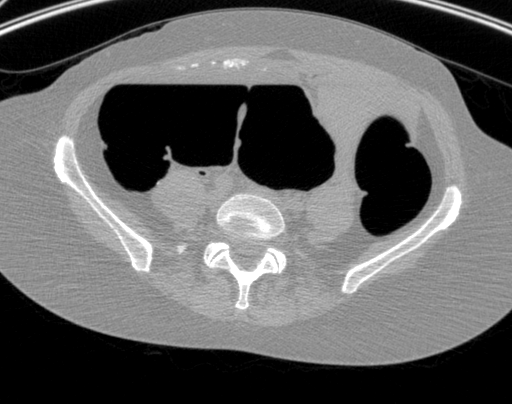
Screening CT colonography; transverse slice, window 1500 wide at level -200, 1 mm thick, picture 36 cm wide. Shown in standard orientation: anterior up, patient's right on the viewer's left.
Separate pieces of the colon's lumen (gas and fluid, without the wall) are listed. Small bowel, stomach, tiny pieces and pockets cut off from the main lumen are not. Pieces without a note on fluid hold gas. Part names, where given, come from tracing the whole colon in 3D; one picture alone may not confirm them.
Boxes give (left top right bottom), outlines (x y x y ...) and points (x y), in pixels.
Position: prone, as the fluid layers on the anterior side.
Level: about 2 cm below the iliac crests. The open lumen of the colon shows in 2 places.
1. Colon, across the midline: (98 60 333 190); 6.2 cm wide; fluid fills about 15%, untagged (10 HU), up to 20 mm deep, fluid at (118 60 298 88).
2. Colon, on the patient's left: (356 117 430 234); 4.5 cm wide.
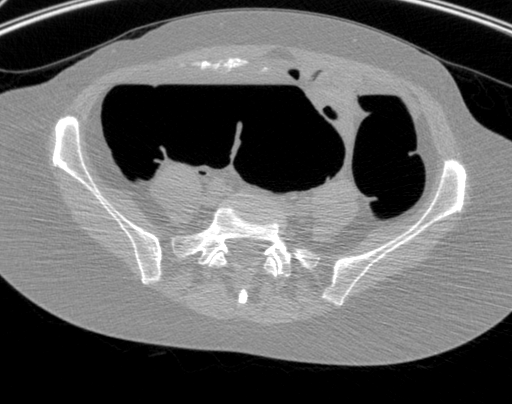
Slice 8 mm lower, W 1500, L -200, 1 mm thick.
2 separate pieces of colon lumen.
1. Colon, across the midline: (102 60 343 191); 6.5 cm wide; about 15% fluid, not tagged, about 20 HU, up to 19 mm deep, fluid at (124 60 296 86).
2. Colon, on the patient's left: (353 87 424 217); 4.0 cm wide; fluid fills about 5%, untagged (-20 HU), up to 6 mm deep, fluid at (359 87 395 95).
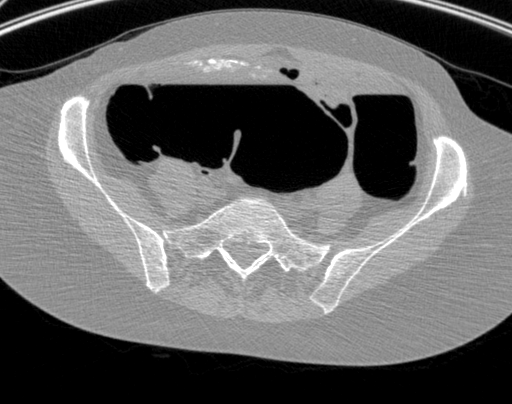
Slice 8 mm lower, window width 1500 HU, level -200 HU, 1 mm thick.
The open lumen of the colon shows in 2 places.
1. Colon, across the midline: (107 59 347 191); 6.8 cm wide; about 15% fluid, up to 23 mm deep, fluid at (133 59 290 91).
2. Colon, on the patient's left: (353 83 415 198); 4.3 cm wide; 10% of it is fluid, not tagged, about -10 HU, up to 9 mm deep, fluid at (358 83 404 95).